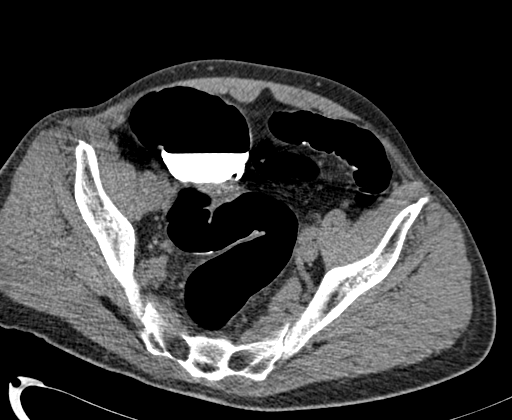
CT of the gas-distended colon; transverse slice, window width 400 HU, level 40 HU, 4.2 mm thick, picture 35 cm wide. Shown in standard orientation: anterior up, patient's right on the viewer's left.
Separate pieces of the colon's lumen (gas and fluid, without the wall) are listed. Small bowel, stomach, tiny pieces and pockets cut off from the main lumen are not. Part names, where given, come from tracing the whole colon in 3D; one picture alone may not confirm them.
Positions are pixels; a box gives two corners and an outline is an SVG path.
The fluid lies against the posterior wall of the bowel, so the patient is supine (face up).
Level: about 10 cm below the iliac crests. The open lumen of the colon shows in 3 places.
Cecum near the ascending colon, on the patient's right, at x1=132 y1=88 x2=247 y2=180: 5.5 cm wide, about 25% fluid, contrast-tagged, about 1850 HU, up to 21 mm deep, fluid at x1=165 y1=150 x2=246 y2=180. Sigmoid colon near the rectum, near the midline, at outline M184 192L205 199L199 209L208 212V226L213 224L218 209L247 194L282 204L296 222L293 244L282 267L220 324H205L191 312L187 297L189 279L206 263L264 237L267 230L254 227L216 249H184L168 230L172 222L169 214Z: 3.9 cm wide, filled with gas. Sigmoid colon, on the patient's left, at outline M298 112L353 125L360 133L369 132L380 144L388 165L389 175L384 187L378 191L363 190L371 185L357 183L354 174L360 168L350 162L349 151L343 156L334 148L330 151L320 149L307 139L287 140L274 131L272 118L275 114L284 113L291 117Z: 2.2 cm wide, gas only.
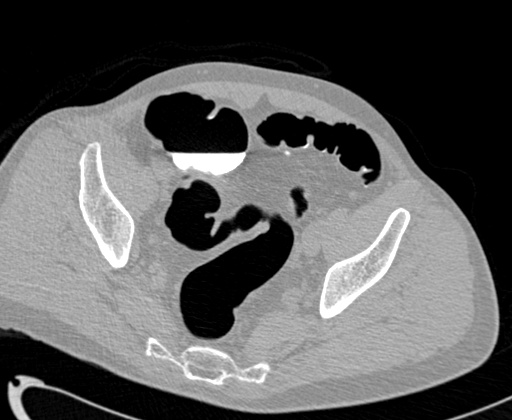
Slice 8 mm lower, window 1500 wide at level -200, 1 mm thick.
Colon lumen: 5 pieces.
Cecum near the ascending colon, on the patient's right, at x1=145 y1=92 x2=246 y2=174: 3.7 cm wide, 20% of it is fluid, tagged bright, near 1690 HU, up to 16 mm deep, fluid at x1=170 y1=151 x2=244 y2=174. Sigmoid colon, on the patient's right, at outline M199 181L209 185L219 200L216 210L203 214L205 219H213L209 230L211 237L224 222L232 223L246 206L256 208L263 217L246 229L238 226L231 229L226 237L210 247H189L173 236L165 217L176 190H187Z: 2.5 cm wide, filled with gas. Rectum near the sigmoid colon, near the midline, at outline M277 217L290 227L293 238L281 266L232 308L233 321L224 334H194L181 309L184 280L198 267L266 233L272 218Z: 3.8 cm wide, gas-filled, no fluid. Sigmoid colon, on the patient's left, at outline M277 113L290 114L299 120L309 117L315 123L322 122L329 126L351 124L357 130L364 131L378 152V174L365 183L367 179L363 176L374 170L371 167L362 164L357 170L350 169L341 162L338 145L332 152L326 146L319 149L314 144L315 136L312 133L306 135L302 145H288L283 138L278 144L267 143L257 128Z: 2.3 cm wide, gas, with bright residue at its wall. Sigmoid colon, on the patient's left, at x1=292 y1=190 x2=306 y2=214: 0.7 cm wide, gas only.
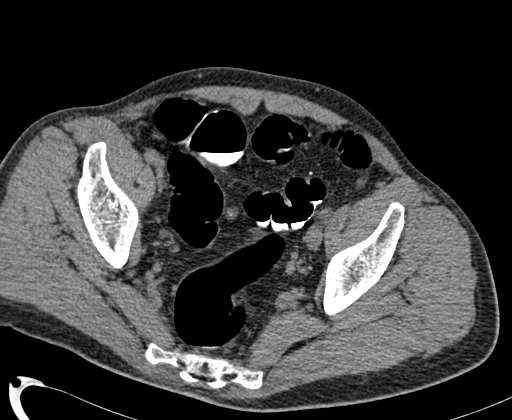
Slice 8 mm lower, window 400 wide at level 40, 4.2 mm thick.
The open lumen of the colon shows in 7 places.
Cecum-ascending junction, on the patient's right, at x1=158 y1=100 x2=203 y2=138: 2.2 cm wide, filled with gas. Sigmoid colon, on the patient's right, at x1=169 y1=153 x2=221 y2=245: 2.6 cm wide, no fluid. Rectum near the sigmoid colon at outline M272 242L278 246L267 264L227 290L229 301L223 311L228 332L224 340L217 344L188 341L180 333L176 318L177 296L183 282L199 271L219 269L238 254Z: 3.3 cm wide, filled with gas. Cecum near the ascending colon, on the patient's right, at x1=192 y1=112 x2=244 y2=162: 3.0 cm wide, fluid fills about 20%, contrast-tagged, about 1030 HU, up to 10 mm deep, fluid at x1=202 y1=149 x2=240 y2=162. Sigmoid colon, near the midline, at outline M293 179H300L307 187L315 181L324 189L321 198H309L306 201L312 208L303 224L297 228L287 226L276 229L270 224L258 223L256 215L249 208V200L266 195L278 196L282 204L291 209L294 204L286 188Z: 2.0 cm wide, about 15% fluid, tagged bright, near 680 HU, fluid at x1=258 y1=217 x2=304 y2=229. Sigmoid colon, near the midline, at outline M277 117L289 121L298 130L299 139L297 141L293 130L288 127L285 131V136L290 145L285 146L281 144L276 148L272 156L267 157L256 150L253 144V137L257 133V129L268 118Z: 1.9 cm wide, gas-filled, no fluid. Sigmoid colon, on the patient's left, at x1=341 y1=139 x2=366 y2=165: 1.3 cm wide, filled with gas.